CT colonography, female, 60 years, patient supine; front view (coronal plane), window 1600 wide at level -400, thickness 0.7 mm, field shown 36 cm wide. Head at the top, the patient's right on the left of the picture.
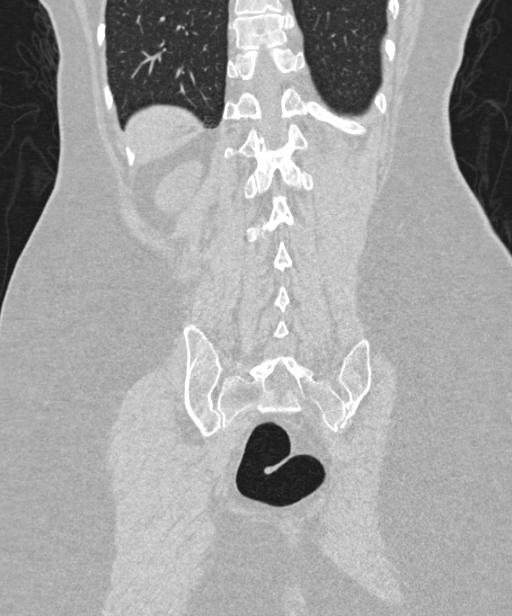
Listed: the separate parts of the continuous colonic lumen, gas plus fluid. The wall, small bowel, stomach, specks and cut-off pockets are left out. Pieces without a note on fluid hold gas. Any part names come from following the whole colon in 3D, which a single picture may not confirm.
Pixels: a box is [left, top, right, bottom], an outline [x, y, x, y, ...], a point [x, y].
Colon lumen: one piece.
Colonic loop, near the midline, at outline [265, 423, 273, 423, 285, 431, 289, 443, 287, 455, 263, 468, 265, 475, 300, 455, 313, 457, 322, 466, 322, 481, 291, 504, 272, 505, 248, 497, 237, 485, 248, 440, 255, 428]: 2.8 cm wide.